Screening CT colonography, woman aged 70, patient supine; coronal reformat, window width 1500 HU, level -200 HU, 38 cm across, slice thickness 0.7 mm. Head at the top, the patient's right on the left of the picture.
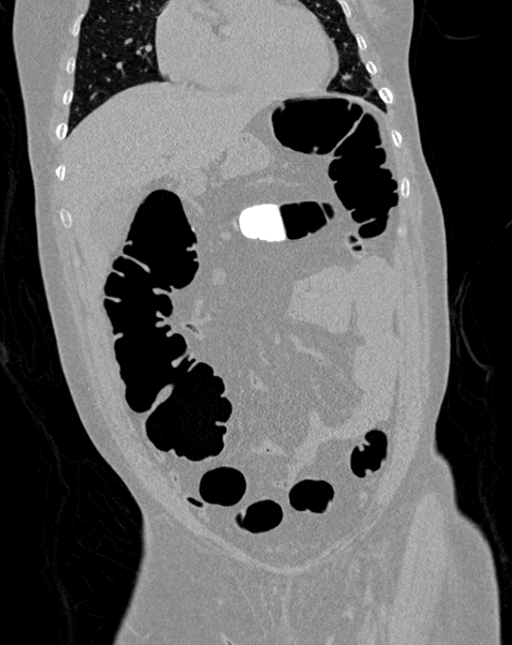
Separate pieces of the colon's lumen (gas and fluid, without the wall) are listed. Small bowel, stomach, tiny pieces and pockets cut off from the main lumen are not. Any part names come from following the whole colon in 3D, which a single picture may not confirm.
Boxes give (left top right bottom), outlines (x y x y ...) and points (x y), in pixels.
8 separate pieces of colon lumen.
Stretch from the ascending colon to the cecum, on the patient's right, at outline (159 190 179 199 195 237 185 250 195 252 197 268 181 287 151 288 171 304 167 316 155 311 162 319 154 326 169 326 166 337 179 334 185 343 171 367 185 358 194 359 187 372 198 363 209 366 223 385 219 397 231 409 225 421 214 421 225 428 222 448 198 460 173 447 158 448 147 434 148 418 170 397 173 383 164 385 145 410 128 403 115 349 124 333 114 333 104 304 122 300 105 291 112 272 125 277 113 267 119 257 151 272 123 251 133 243 127 238 139 207): 4.3 cm wide, gas-filled, no fluid. Sigmoid colon, near the midline, at (200 467 245 505): 2.8 cm wide, filled with gas. Sigmoid colon, near the midline, at (237 500 281 531): 2.1 cm wide, no fluid. Transverse colon, near the midline, at (238 201 325 241): 2.8 cm wide, 55% of it is fluid, tagged bright, near 1010 HU, fluid at (238 205 286 241). Splenic flexure, on the patient's left, at (272 99 361 153): 3.6 cm wide, gas only. Sigmoid colon, on the patient's left, at (290 480 333 511): 2.2 cm wide, no fluid. Descending colon running into the splenic flexure, on the patient's left, at outline (365 115 377 125 380 143 374 147 384 152 384 161 378 166 389 171 396 183 392 192 397 196 396 204 386 213 384 228 370 237 362 237 359 229 376 217 361 222 354 220 352 212 356 209 345 207 335 189 338 181 329 175 330 164 342 157 335 155 335 151): 3.7 cm wide, filled with gas. Sigmoid colon near the descending colon, on the patient's left, at outline (371 431 380 431 385 436 385 454 380 460 378 468 373 470 366 467 363 470 364 475 358 476 354 473 351 467 351 456 356 447 361 452 365 449 365 446 371 445 366 438 367 433): 1.5 cm wide, no fluid.